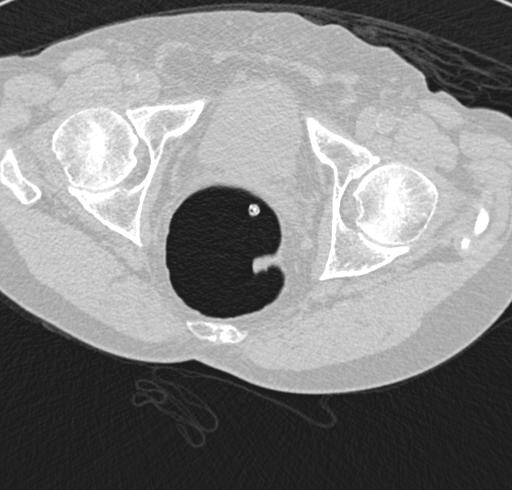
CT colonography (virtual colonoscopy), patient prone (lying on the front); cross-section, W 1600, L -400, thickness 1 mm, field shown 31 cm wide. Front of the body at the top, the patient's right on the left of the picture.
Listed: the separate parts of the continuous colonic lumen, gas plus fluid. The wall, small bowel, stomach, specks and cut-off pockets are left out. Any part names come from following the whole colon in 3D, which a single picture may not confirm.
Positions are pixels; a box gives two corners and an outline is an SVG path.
Level: about 15 cm below the top of the iliac crests. The open lumen of the colon shows in one place.
1. Rectum: x1=166 y1=187 x2=282 y2=317; 5.5 cm wide; gas-filled, no fluid.